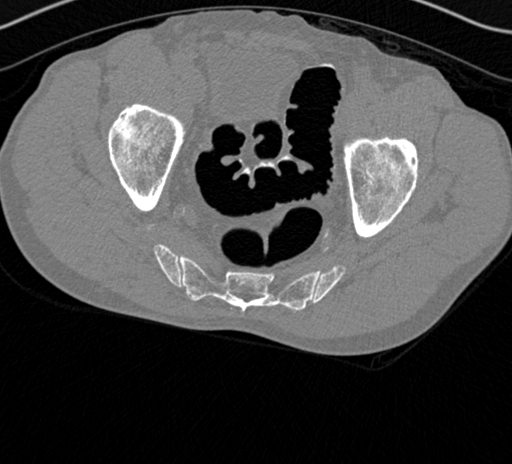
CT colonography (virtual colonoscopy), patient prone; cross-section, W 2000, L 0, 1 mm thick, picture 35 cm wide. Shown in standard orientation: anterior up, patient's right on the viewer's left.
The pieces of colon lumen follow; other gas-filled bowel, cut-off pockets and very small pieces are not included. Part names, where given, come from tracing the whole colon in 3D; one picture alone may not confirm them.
In pixels: boxes by their left, top, right and bottom edges, outlines as x,y pairs in turn, points as (x, y).
Height: about 11 cm below the top of the iliac crests. Colon lumen: 2 pieces.
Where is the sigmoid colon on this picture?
Across the midline, outline (322,63,333,66,339,83,327,128,332,165,325,192,276,201,249,214,224,214,210,205,196,163,215,148,213,133,223,125,244,139,238,153,224,154,219,162,240,164,233,181,248,169,251,190,260,163,272,163,278,177,284,156,299,174,314,169,291,153,289,137,295,131,286,121,287,110,299,106,290,101,296,83), 2.9 cm wide, under 5% fluid, tagged bright, near 680 HU, up to 4 mm deep, fluid at (l=316, t=63, r=333, b=69), (l=280, t=156, r=289, b=161) and (l=257, t=163, r=273, b=168).
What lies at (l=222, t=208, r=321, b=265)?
Rectosigmoid region, 2.5 cm wide, no fluid.